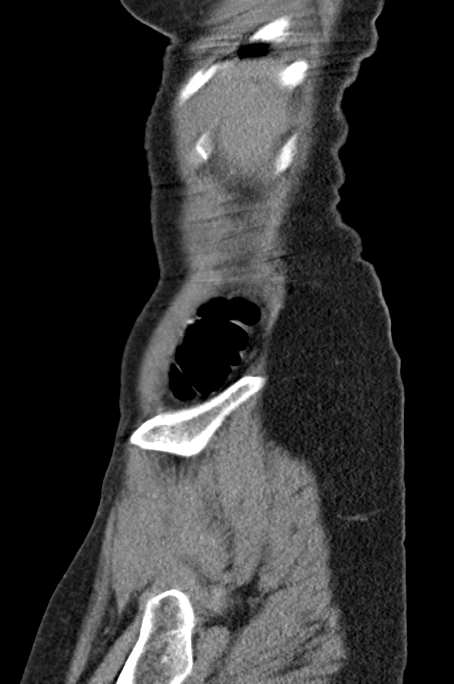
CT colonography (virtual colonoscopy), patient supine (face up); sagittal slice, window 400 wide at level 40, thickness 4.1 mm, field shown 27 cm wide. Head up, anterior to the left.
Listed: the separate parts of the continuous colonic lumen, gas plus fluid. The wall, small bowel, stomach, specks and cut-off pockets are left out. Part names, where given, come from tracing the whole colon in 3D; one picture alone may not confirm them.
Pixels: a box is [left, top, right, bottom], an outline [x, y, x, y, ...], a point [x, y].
The plane lies 11 cm right of the midline. The open lumen of the colon shows in one place.
1. Ascending colon: outline [240, 304, 251, 311, 248, 317, 241, 318, 233, 312, 220, 315, 223, 321, 241, 330, 243, 342, 233, 347, 236, 359, 230, 362, 221, 357, 220, 361, 227, 367, 221, 380, 208, 391, 201, 391, 189, 379, 179, 362, 179, 356, 192, 329, 205, 320, 208, 311, 218, 315, 219, 307, 230, 309]; 2.3 cm wide; gas only.